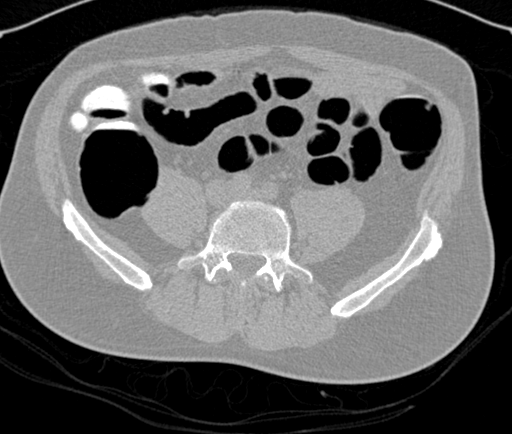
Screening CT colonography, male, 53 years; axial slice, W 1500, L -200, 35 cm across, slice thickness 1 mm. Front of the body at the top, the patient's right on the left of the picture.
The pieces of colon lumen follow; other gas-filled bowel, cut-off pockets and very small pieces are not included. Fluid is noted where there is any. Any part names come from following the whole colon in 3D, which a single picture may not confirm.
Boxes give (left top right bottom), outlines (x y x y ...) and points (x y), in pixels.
The fluid lies against the anterior wall of the bowel, so the patient is prone (face down).
The slice lies about 1 cm below the iliac crests. Colon lumen: 2 pieces.
1. Cecum, on the patient's right: (80 121 157 217); 5.0 cm wide; about 5% fluid, contrast-tagged, about 660 HU, up to 8 mm deep, fluid at (93 121 136 132).
2. Descending colon near the sigmoid colon, on the patient's left: (380 99 440 168); 3.1 cm wide.